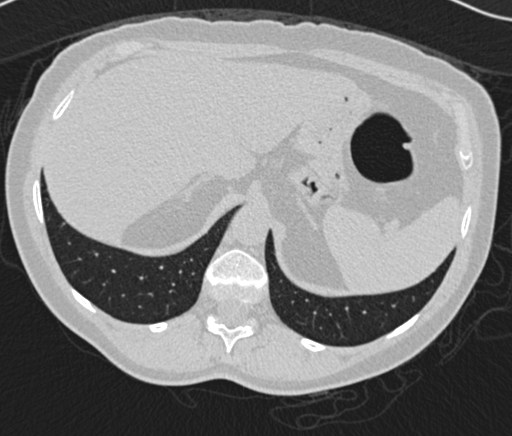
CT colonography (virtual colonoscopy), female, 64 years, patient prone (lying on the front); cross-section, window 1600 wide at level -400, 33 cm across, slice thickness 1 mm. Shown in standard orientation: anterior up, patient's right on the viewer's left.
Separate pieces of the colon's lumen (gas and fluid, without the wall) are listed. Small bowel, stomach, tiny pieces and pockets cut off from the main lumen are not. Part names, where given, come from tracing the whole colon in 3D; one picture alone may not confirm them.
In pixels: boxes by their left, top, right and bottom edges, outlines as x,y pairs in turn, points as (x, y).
Level: about 15 cm above the top of the iliac crests. The open lumen of the colon shows in one place.
1. Splenic flexure, on the patient's left: (l=351, t=114, r=411, b=181); 3.2 cm wide; gas only.